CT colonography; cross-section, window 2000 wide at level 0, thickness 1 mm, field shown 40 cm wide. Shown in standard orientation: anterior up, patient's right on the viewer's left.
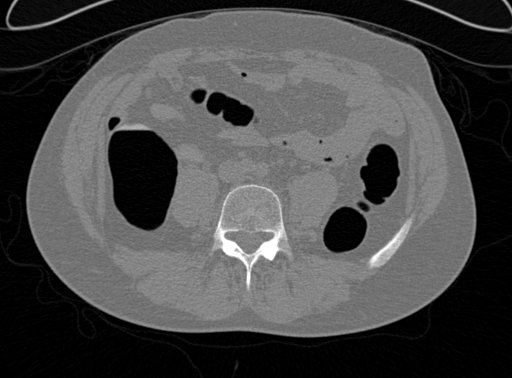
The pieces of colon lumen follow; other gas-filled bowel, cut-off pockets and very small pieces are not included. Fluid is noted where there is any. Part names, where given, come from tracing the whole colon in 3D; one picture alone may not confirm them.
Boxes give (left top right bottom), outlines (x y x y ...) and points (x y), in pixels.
Patient prone (lying on the front): fluid settles along the anterior wall.
Level: at the top of the iliac crests. Colon lumen: 5 pieces.
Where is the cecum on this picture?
On the patient's right, (109 125 176 229), 5.1 cm wide, under 5% fluid, contrast-tagged, about 320 HU, up to 5 mm deep, fluid at (119 125 148 130).
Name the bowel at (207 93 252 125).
Sigmoid colon, 1.6 cm wide.
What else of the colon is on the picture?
Sigmoid colon, on the patient's right, (192 90 205 102), 0.9 cm wide.
Junction of the sigmoid and descending colon, on the patient's left, (324 207 365 251), 3.0 cm wide.
Junction of the sigmoid and descending colon, on the patient's left, (361 145 398 203), 2.6 cm wide.
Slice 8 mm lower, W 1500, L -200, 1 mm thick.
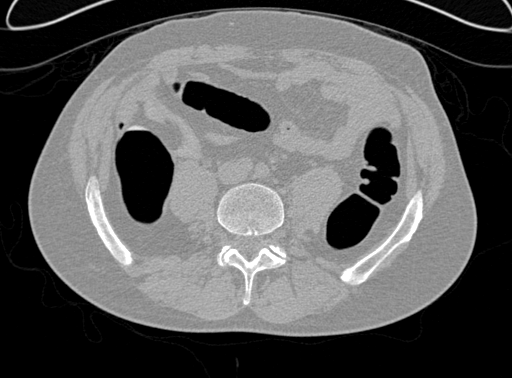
Colon lumen: 4 pieces.
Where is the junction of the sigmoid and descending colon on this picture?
On the patient's left, (327 194 378 248), 3.2 cm wide; sigmoid colon near the descending colon, on the patient's left, (360 128 399 203), 2.2 cm wide.
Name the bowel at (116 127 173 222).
Cecum, 4.2 cm wide.
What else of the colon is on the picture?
Sigmoid colon, near the midline, outline (191 81 233 93 259 105 268 116 267 126 261 130 246 130 210 115 204 107 197 109 185 103 183 93 186 84), 2.4 cm wide.
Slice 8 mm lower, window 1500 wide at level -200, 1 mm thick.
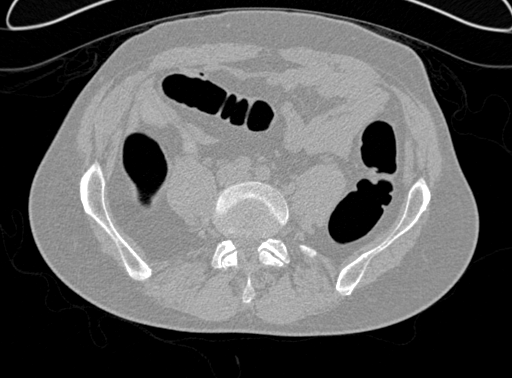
The open lumen of the colon shows in 6 places.
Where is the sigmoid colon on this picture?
On the patient's right, outline (175 74 208 81 223 90 225 97 217 111 210 113 167 95 163 89 163 82 168 76), 2.2 cm wide; near the midline, outline (231 95 235 97 236 103 240 102 243 99 246 101 247 107 244 113 243 122 241 124 232 123 230 121 231 119 229 115 225 118 221 116 225 102), 1.3 cm wide; near the midline, (247 101 273 130), 1.7 cm wide; sigmoid colon near the descending colon, on the patient's left, (361 121 395 173), 2.6 cm wide.
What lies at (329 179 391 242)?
Junction of the sigmoid and descending colon, 3.2 cm wide.
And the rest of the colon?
Cecum, on the patient's right, (123 133 166 202), 3.1 cm wide.